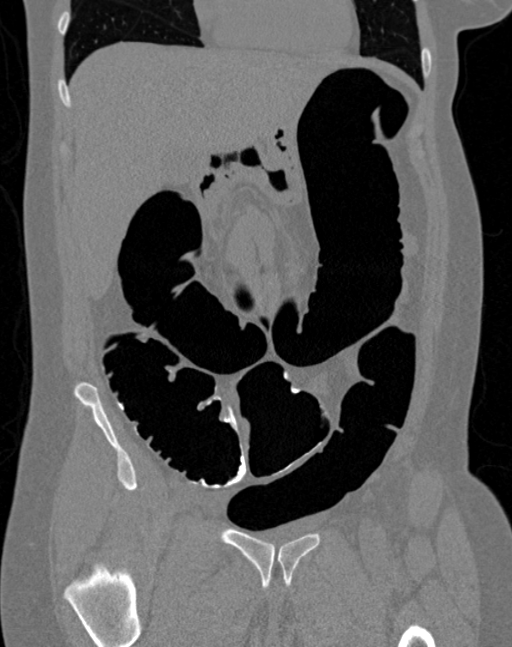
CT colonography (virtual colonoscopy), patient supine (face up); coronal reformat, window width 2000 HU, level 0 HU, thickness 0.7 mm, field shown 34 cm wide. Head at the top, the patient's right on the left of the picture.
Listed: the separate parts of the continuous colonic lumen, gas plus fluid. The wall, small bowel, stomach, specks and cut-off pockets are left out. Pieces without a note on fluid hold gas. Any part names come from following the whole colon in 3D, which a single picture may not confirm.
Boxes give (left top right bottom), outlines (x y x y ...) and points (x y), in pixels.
Colon lumen: 6 pieces.
| Part | Side | Place | Width | Content |
| --- | --- | --- | --- | --- |
| loop of colon | on the patient's right | outline (128 333 144 344 157 340 178 357 163 367 169 382 183 368 212 377 213 392 195 409 218 400 218 420 224 423 230 412 236 419 236 426 229 426 237 436 238 465 243 458 246 466 240 481 206 487 202 476 189 478 185 469 169 464 169 455 154 450 153 435 144 439 139 433 140 423 126 414 110 385 114 373 106 373 104 364 119 343 105 346 108 341) | 4.0 cm | 5% of it is fluid, contrast-tagged, about 1050 HU, fluid at (223 412 236 424) and (201 459 246 487) |
| loop of colon | on the patient's right | outline (168 191 196 208 201 232 200 245 178 258 190 264 193 275 171 288 172 299 197 282 226 312 236 316 241 331 247 324 253 324 264 334 263 355 235 372 217 373 198 366 158 331 155 321 148 326 136 321 124 295 118 259 131 220 144 202) | 4.3 cm | gas |
| loop of colon | on the patient's left | outline (388 327 413 335 414 370 401 426 383 425 395 435 380 463 359 487 346 491 333 505 320 511 260 530 234 523 229 518 228 506 238 492 286 476 316 453 322 453 334 431 344 432 340 418 345 395 358 382 375 384 360 372 360 349) | 3.5 cm | gas |
| loop of colon | near the midline | (237 291 251 307) | 0.8 cm | gas |
| loop of colon | near the midline | outline (265 362 280 365 282 378 290 383 292 394 300 392 292 391 296 388 316 399 328 430 324 438 281 469 255 476 249 463 251 423 242 415 237 386 248 371) | 4.5 cm | gas, with bright residue at its wall |
| loop of colon | on the patient's left | outline (355 68 377 75 400 93 407 107 402 124 391 137 386 136 381 126 379 104 370 114 374 137 371 143 386 151 398 186 396 221 402 246 401 285 391 313 379 325 323 361 296 366 277 354 272 327 279 310 288 302 297 313 295 332 303 331 310 295 317 290 318 268 323 265 319 261 321 248 300 158 298 125 322 81 340 69) | 6.0 cm | gas |